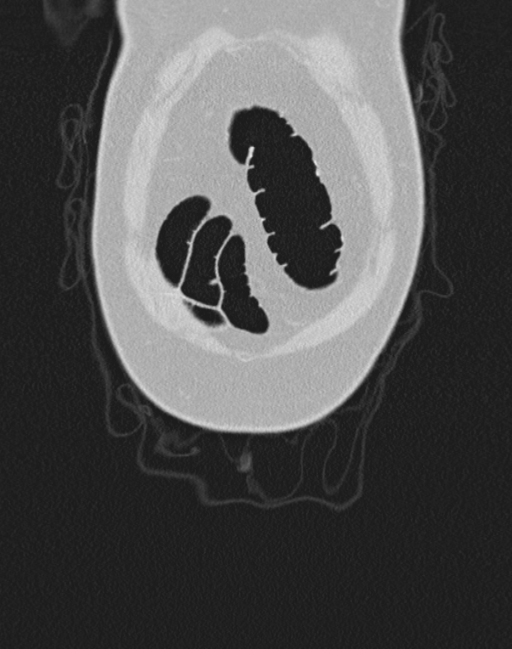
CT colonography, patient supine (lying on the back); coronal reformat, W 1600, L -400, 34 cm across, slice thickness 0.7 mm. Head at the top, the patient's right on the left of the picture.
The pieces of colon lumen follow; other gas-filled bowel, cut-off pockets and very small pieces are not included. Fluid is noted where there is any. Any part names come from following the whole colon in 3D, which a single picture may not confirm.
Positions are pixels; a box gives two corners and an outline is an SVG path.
Colon lumen: one piece.
Colon, near the midline, at outline M254 107L276 113L291 128L289 135L299 136L310 149L314 174L330 205V218L318 227L323 230L334 225L341 242L333 250L339 253L334 268L328 272L329 276L335 273L334 279L326 285L310 288L296 282L285 270L288 264H280L278 253L268 245V238L276 232L266 231V218L261 217L256 204L257 194L266 190L260 187L253 191L248 180V170L255 167L250 164L255 147L247 148L243 163L230 146L235 115Z: 4.3 cm wide.